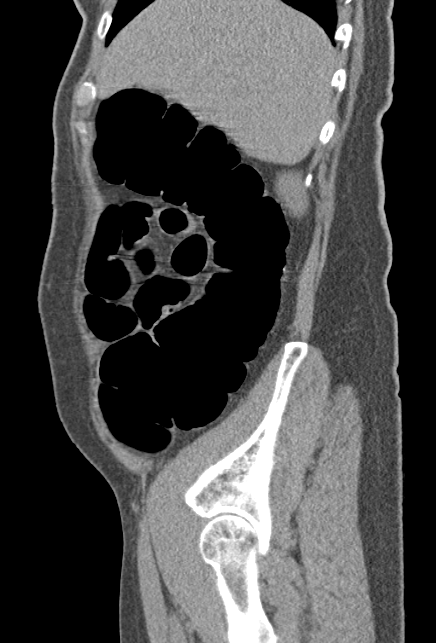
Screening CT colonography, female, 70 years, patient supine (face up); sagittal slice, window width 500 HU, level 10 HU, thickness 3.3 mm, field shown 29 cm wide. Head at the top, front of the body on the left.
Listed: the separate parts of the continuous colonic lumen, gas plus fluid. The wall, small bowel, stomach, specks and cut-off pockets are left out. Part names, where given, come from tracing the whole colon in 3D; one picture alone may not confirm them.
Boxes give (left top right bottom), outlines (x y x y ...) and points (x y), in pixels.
The plane lies 8 cm right of the midline. Colon lumen: one piece.
Stretch from the right colic (hepatic) flexure to the cecum at outline (124 91 161 99 159 122 172 106 190 117 195 126 182 146 186 152 204 129 222 135 222 145 238 157 229 171 254 170 261 183 258 196 276 205 287 232 271 324 253 356 240 360 244 375 238 386 224 390 222 408 204 423 182 428 173 415 170 426 153 421 167 434 156 449 119 438 107 421 100 390 118 395 120 387 101 377 105 353 138 334 160 349 157 326 205 302 216 274 253 273 216 260 222 239 211 235 207 215 193 211 186 200 169 201 163 188 145 194 127 184 126 175 111 182 99 171 98 116): 5.4 cm wide, gas only.